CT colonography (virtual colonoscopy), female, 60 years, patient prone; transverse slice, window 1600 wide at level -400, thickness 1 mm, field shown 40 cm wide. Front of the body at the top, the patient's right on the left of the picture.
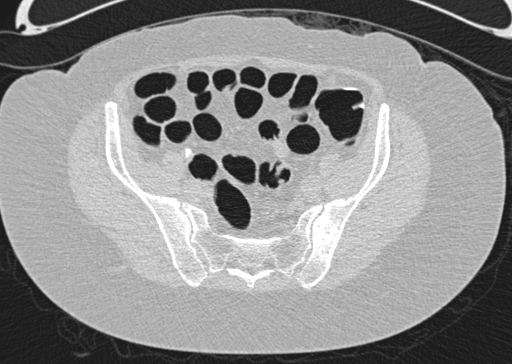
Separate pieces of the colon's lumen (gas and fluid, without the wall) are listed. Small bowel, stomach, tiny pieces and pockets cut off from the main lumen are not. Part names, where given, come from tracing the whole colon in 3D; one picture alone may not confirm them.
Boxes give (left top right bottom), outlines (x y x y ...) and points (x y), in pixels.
The slice lies about 6 cm below the top of the iliac crests. Colon lumen: 3 pieces.
Cecum, on the patient's right, at outline (137 116 142 117 146 123 159 127 159 140 156 144 153 142 149 143 143 140 137 133 134 126 134 118): 1.4 cm wide, gas-filled, no fluid. Sigmoid colon near the rectum, near the midline, at (216 180 249 228): 2.2 cm wide, gas only. Junction of the sigmoid and descending colon, on the patient's left, at (315 87 362 139): 2.5 cm wide, gas-filled, no fluid.